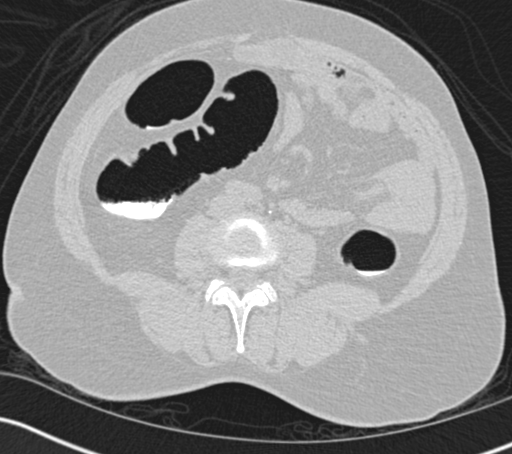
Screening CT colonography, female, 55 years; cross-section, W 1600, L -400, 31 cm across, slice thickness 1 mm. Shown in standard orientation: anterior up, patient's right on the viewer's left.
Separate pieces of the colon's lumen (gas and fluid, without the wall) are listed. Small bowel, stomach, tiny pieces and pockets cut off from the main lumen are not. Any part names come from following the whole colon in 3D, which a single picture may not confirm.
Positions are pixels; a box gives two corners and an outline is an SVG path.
Position: supine (lying on the back), as the fluid layers on the posterior side.
Height: about 2 cm above the iliac crests. Colon lumen: 3 pieces.
1. Transverse colon running into the right colic (hepatic) flexure, on the patient's right: outline M251 71L268 77L277 100L271 125L255 150H250L234 166L199 172L197 179L182 191L169 194V202L155 217L132 218L103 206L97 191L98 180L113 160L131 168L142 149L148 151L160 142L176 156L174 138L180 133L191 131L197 142L198 127L213 135L215 129L204 121L205 113L218 98L234 100L236 95L225 90V86L230 79Z; 3.3 cm wide; 10% of it is fluid, contrast-tagged, about 700 HU, up to 13 mm deep, fluid at x1=102 y1=198 x2=170 y2=218.
2. Transverse colon, on the patient's right: x1=126 y1=61 x2=212 y2=128; 3.2 cm wide; no fluid.
3. Descending colon, on the patient's left: x1=342 y1=231 x2=394 y2=269; 2.3 cm wide; gas, with bright residue at its wall.